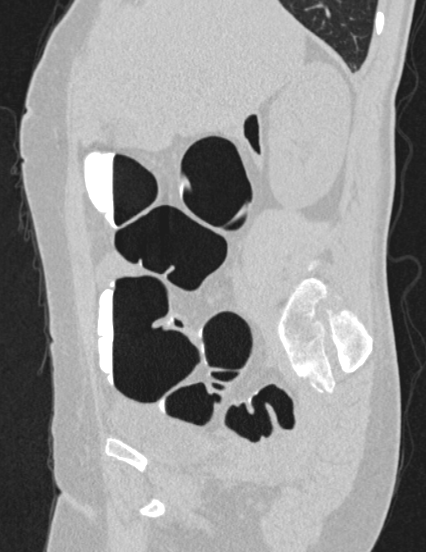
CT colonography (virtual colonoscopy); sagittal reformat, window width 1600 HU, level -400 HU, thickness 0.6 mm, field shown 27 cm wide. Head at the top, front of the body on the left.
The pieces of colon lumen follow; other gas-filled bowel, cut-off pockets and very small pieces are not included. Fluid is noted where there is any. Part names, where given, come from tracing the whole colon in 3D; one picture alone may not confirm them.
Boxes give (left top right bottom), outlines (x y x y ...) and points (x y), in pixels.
The fluid lies against the front wall of the bowel, so the patient is prone.
The plane lies 5 cm right of the midline. The open lumen of the colon shows in 8 places.
1. Colonic loop: (85 154 156 227); 3.7 cm wide; 45% of it is fluid, contrast-tagged, about 1040 HU, up to 20 mm deep, fluid at (85 154 116 227).
2. Colonic loop: (98 277 198 401); 4.5 cm wide; fluid fills about 15%, tagged (1440 HU), up to 12 mm deep, fluid at (98 280 116 383).
3. Colonic loop: outline (166 205 218 234 226 243 222 262 191 290 168 278 174 264 161 273 152 271 144 267 141 258 137 262 125 258 115 245 120 229); 3.5 cm wide.
4. Colonic loop: (166 383 219 424); 2.2 cm wide.
5. Colonic loop: (182 137 251 226); 3.5 cm wide.
6. Colonic loop: (203 313 251 368); 2.9 cm wide; gas-filled; some tagged residue lies along the wall.
7. Colonic loop: (212 371 236 379); 0.5 cm wide.
8. Colonic loop: outline (272 384 284 392 292 403 291 428 285 428 280 424 274 407 268 401 263 403 271 426 267 436 260 434 258 440 252 441 226 424 227 412 232 406 239 407 243 403 247 413 253 415 255 413 253 397); 1.5 cm wide.